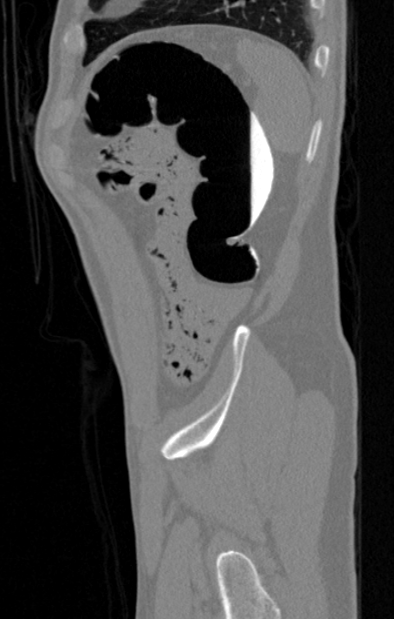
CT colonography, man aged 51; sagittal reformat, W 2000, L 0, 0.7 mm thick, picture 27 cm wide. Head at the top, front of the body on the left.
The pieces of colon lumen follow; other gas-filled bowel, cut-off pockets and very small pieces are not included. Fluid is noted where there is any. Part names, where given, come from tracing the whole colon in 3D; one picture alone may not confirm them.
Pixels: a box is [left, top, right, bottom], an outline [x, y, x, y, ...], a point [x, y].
The fluid lies against the back wall of the bowel, so the patient is supine (face up).
The plane lies 12 cm left of the midline. Colon lumen: one piece.
Descending colon running into the left colic (splenic) flexure at outline [153, 42, 183, 47, 219, 69, 266, 137, 273, 163, 270, 192, 252, 227, 238, 239, 224, 240, 255, 251, 258, 263, 249, 279, 213, 280, 194, 266, 187, 241, 198, 219, 193, 195, 209, 180, 200, 170, 206, 156, 180, 146, 183, 116, 165, 124, 157, 115, 157, 97, 147, 93, 147, 122, 122, 122, 115, 134, 92, 131, 87, 124, 89, 94, 100, 99, 91, 86, 95, 75, 125, 49]: 4.6 cm wide, about 10% fluid, tagged (1040 HU), up to 20 mm deep, fluid at [245, 109, 273, 229] and [248, 248, 258, 263].